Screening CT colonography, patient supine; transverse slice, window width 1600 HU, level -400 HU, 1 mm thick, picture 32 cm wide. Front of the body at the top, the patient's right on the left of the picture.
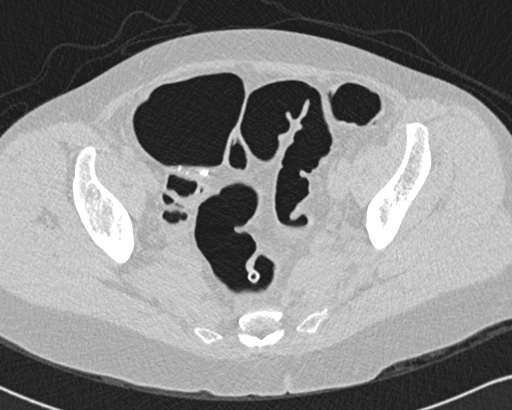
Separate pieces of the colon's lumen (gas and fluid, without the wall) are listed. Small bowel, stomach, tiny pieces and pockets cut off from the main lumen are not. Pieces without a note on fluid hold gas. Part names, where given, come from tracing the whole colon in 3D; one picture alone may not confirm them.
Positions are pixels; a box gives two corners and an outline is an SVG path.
The slice lies about 10 cm below the top of the iliac crests. The open lumen of the colon shows in 4 places.
Cecum, on the patient's right, at x1=134 y1=73 x2=243 y2=176: 5.2 cm wide, almost all gas. Sigmoid colon near the rectum, near the midline, at outline M236 184L250 188L256 197L251 216L233 227L235 233L249 235L255 245L244 263L246 278L252 284L259 280L260 273L254 267L258 257L272 263L270 281L257 289L229 287L214 272L195 236L201 204Z: 2.5 cm wide. Sigmoid colon, near the midline, at outline M283 81L302 82L318 93L331 139L328 151L319 157L316 166L308 172L302 168L298 171L307 181V193L288 218L295 221L303 215L304 224H287L279 219L276 193L282 161L295 134L303 128L301 121L310 100H304L295 118L289 110L284 113L288 128L277 134V147L267 159L252 152L241 131L249 96L266 85Z: 2.5 cm wide. Sigmoid colon, on the patient's left, at x1=331 y1=83 x2=379 y2=124: 2.3 cm wide.